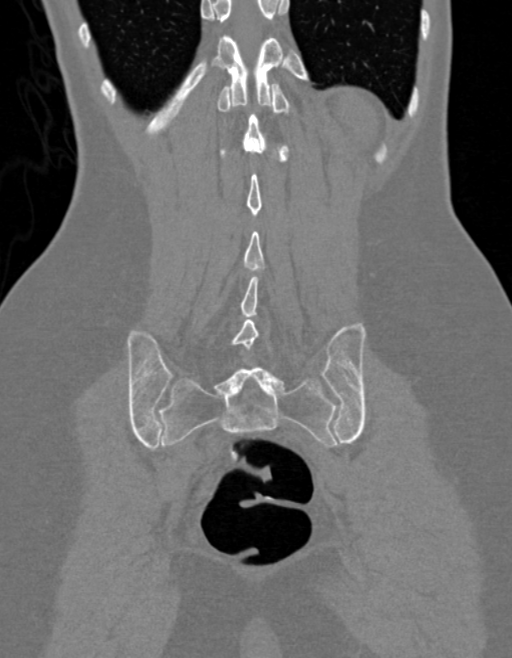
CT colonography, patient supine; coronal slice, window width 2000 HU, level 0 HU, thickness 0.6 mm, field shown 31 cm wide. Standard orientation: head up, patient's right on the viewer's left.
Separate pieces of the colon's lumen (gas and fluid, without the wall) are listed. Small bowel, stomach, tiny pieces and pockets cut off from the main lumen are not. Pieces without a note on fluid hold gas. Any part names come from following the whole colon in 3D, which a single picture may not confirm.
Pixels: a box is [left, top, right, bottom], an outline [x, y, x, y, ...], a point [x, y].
Colon lumen: one piece.
1. Loop of colon, near the midline: outline [253, 441, 266, 441, 296, 454, 306, 465, 312, 485, 306, 502, 253, 490, 253, 498, 242, 498, 237, 503, 241, 508, 272, 504, 302, 511, 308, 517, 310, 532, 305, 543, 289, 555, 264, 564, 246, 561, 259, 555, 259, 549, 253, 545, 233, 553, 220, 551, 210, 543, 202, 527, 204, 512, 227, 474, 237, 470, 265, 485, 273, 480, 270, 464, 259, 467, 247, 460, 243, 450]; 3.0 cm wide.